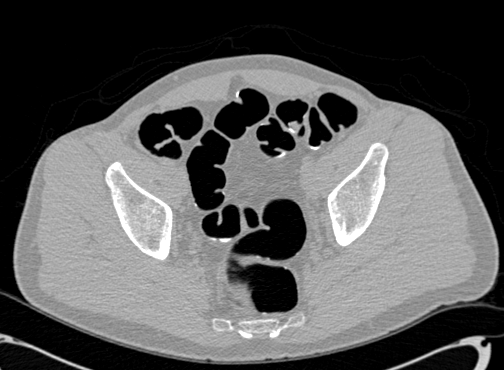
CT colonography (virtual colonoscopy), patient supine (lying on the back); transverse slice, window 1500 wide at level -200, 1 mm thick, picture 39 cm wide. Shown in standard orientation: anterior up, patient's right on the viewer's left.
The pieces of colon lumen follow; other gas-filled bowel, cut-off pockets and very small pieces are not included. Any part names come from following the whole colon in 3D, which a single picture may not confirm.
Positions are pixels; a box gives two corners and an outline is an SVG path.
Level: about 12 cm below the top of the iliac crests. 10 separate pieces of colon lumen.
| Part | Side | Place | Width | Content |
| --- | --- | --- | --- | --- |
| sigmoid colon | on the patient's right | x1=187 y1=130 x2=229 y2=209 | 2.2 cm | gas only |
| sigmoid colon | near the midline | x1=202 y1=205 x2=239 y2=236 | 1.4 cm | gas, with bright residue at its wall |
| sigmoid colon | near the midline | outline M244 89H251L263 95L268 105V111L259 120L246 125L244 131L238 137L232 138L217 128L214 123L217 115L225 106L232 102L243 104L239 94Z | 2.3 cm | no fluid |
| rectum near the sigmoid colon | near the midline | outline M258 264L281 267L290 272L296 289V301L290 309L260 311L252 298L254 286H250L251 281L247 280V277L243 279L237 273L230 272H240L249 266Z | 3.3 cm | filled with gas |
| sigmoid colon near the rectum | near the midline | outline M275 200H289L298 206L305 226L300 248L286 258L234 251L235 245L245 236L271 228L263 221V216L267 205Z | 2.8 cm | filled with gas |
| sigmoid colon | near the midline | x1=244 y1=208 x2=258 y2=226 | 0.9 cm | no fluid |
| sigmoid colon | near the midline | outline M270 118L276 120L281 130L288 133L292 137L294 146L291 149H285L276 146L272 149L279 153L274 155L268 154L262 149L261 145L267 146L269 142L266 139L260 140L257 136V130L260 126L270 125Z | 1.4 cm | gas, with bright residue at its wall |
| sigmoid colon | on the patient's left | x1=276 y1=100 x2=307 y2=124 | 1.6 cm | gas only |
| sigmoid colon | on the patient's left | outline M311 108H314L316 110L318 114V119L331 135L328 140L321 139L319 141V144L317 145H312L309 141L312 132L309 119Z | 1.2 cm | gas-filled, no fluid |
| sigmoid colon | on the patient's left | outline M327 93L334 94L348 101L356 109L355 120L348 126L338 123L337 131L330 125L325 113L318 105L320 97Z | 2.0 cm | no fluid |